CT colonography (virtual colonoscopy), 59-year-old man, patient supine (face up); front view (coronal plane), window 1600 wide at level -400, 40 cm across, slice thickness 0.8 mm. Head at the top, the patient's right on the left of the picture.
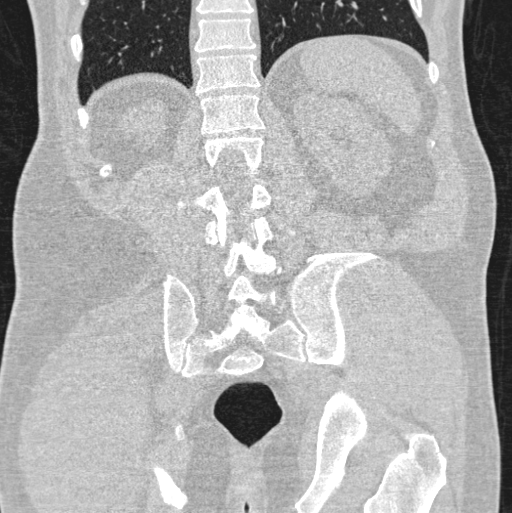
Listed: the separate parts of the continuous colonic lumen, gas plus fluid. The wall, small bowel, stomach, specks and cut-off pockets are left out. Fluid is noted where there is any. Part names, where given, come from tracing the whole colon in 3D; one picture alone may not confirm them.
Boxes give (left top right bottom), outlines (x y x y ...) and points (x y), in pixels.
The open lumen of the colon shows in one place.
1. Rectum, near the midline: (214 383 281 445); 4.3 cm wide.